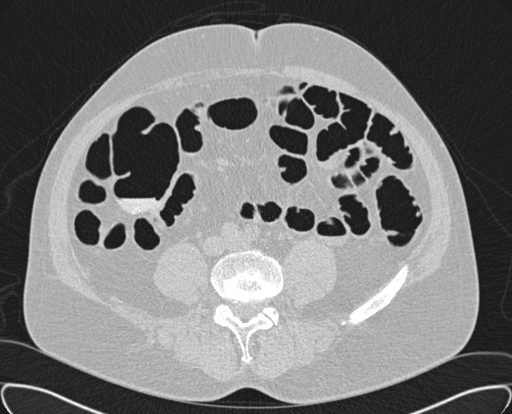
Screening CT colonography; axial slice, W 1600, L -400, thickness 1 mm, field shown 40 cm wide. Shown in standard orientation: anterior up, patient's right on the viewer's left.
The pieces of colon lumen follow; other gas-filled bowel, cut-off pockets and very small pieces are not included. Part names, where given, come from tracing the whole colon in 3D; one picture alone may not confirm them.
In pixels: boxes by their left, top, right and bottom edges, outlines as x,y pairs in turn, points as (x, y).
Position: supine (lying on the back), as the fluid layers on the posterior side.
Height: at the top of the iliac crests. 3 separate pieces of colon lumen.
| Part | Side | Place | Width | Content |
| --- | --- | --- | --- | --- |
| cecum near the ascending colon | on the patient's right | (l=86, t=134, r=110, b=178) | 1.7 cm | filled with gas |
| cecum | on the patient's right | (l=113, t=107, r=178, b=210) | 3.9 cm | fluid fills about 10%, tagged (200 HU), up to 12 mm deep, fluid at (l=117, t=196, r=160, b=210) |
| sigmoid-descending junction | on the patient's left | outline (389,176,400,181,408,191,408,195,413,198,411,204,418,207,415,216,417,218,421,216,421,220,409,240,402,245,394,244,388,238,396,236,400,232,395,229,385,229,381,223,381,208,378,206,376,191,382,186,382,181) | 2.6 cm | no fluid |